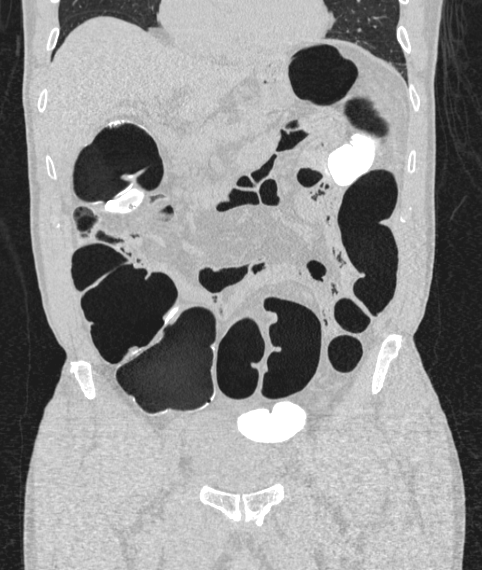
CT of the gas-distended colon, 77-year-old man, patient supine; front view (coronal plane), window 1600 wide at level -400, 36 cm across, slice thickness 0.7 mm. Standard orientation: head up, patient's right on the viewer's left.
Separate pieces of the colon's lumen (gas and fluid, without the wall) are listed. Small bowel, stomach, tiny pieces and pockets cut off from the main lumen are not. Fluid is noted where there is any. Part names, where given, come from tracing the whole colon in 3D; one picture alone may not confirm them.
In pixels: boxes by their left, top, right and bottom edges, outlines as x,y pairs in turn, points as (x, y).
12 separate pieces of colon lumen.
Ascending colon near the cecum, on the patient's right, at outline (96,244,119,253,126,260,121,266,144,269,145,280,153,273,166,275,176,290,173,303,161,317,161,327,148,343,128,347,121,359,112,363,95,345,91,334,94,322,86,318,81,301,116,268,81,290,72,276,74,253): 5.3 cm wide. Hepatic flexure, on the patient's right, at (l=74, t=124, r=162, b=212): 3.5 cm wide, about 10% fluid, tagged bright, near 650 HU, fluid at (l=89, t=186, r=142, b=208). Cecum, on the patient's right, at (l=116, t=307, r=214, b=414): 5.4 cm wide, under 5% fluid, tagged (400 HU), fluid at (l=170, t=309, r=187, b=317). Sigmoid colon near the rectum, near the midline, at (l=217, t=319, r=263, b=398): 2.9 cm wide. Sigmoid colon, on the patient's left, at (l=237, t=402, r=305, b=442): 2.4 cm wide, fluid-filled, almost no gas, contrast-tagged, about 1060 HU. Sigmoid colon, on the patient's left, at (l=262, t=297, r=320, b=398): 3.3 cm wide. Left colic (splenic) flexure, on the patient's left, at (l=289, t=45, r=357, b=104): 4.0 cm wide. Transverse colon, on the patient's left, at (l=325, t=134, r=375, b=184): 2.6 cm wide, fluid-filled, almost no gas, tagged bright, near 1150 HU. Sigmoid colon, on the patient's left, at (l=328, t=335, r=361, b=371): 2.4 cm wide. Junction of the sigmoid and descending colon, on the patient's left, at (l=335, t=298, r=369, b=332): 1.9 cm wide. Descending colon near the sigmoid colon, on the patient's left, at (l=338, t=170, r=397, b=315): 3.5 cm wide. Descending colon near the left colic (splenic) flexure, on the patient's left, at outline (355,99,360,100,361,102,363,100,367,105,366,107,369,108,367,109,373,111,373,116,377,117,380,123,384,126,382,128,384,129,383,134,376,132,375,133,372,130,357,126,357,124,352,122,350,117,346,113,346,106,348,105,350,100): 1.5 cm wide.